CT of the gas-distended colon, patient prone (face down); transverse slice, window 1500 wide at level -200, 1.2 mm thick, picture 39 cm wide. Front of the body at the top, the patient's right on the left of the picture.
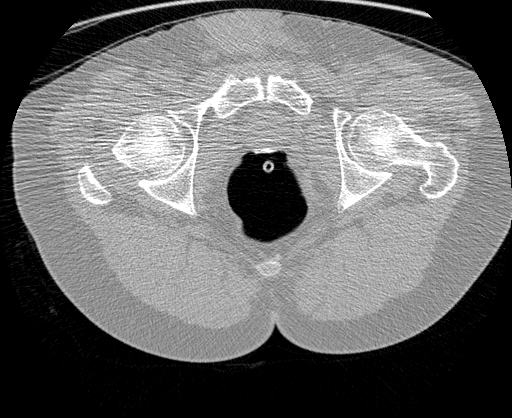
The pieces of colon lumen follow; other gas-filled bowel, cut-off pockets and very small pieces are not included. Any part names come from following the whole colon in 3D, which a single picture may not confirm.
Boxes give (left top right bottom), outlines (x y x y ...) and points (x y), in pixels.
Height: about 15 cm below the top of the iliac crests. The open lumen of the colon shows in one place.
1. Rectum, near the midline: (228 152 306 240); 5.0 cm wide; gas, with bright residue at its wall.